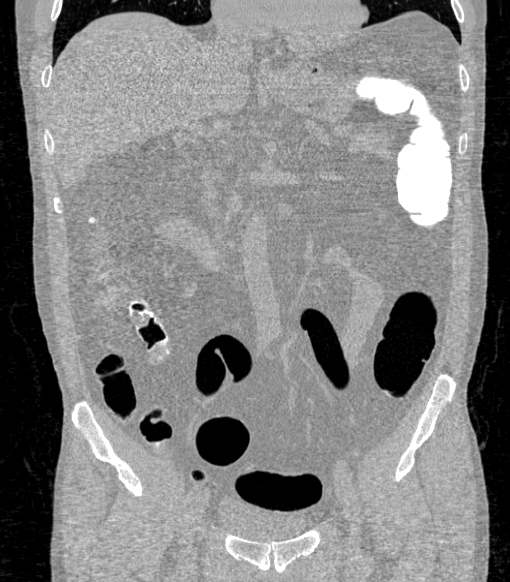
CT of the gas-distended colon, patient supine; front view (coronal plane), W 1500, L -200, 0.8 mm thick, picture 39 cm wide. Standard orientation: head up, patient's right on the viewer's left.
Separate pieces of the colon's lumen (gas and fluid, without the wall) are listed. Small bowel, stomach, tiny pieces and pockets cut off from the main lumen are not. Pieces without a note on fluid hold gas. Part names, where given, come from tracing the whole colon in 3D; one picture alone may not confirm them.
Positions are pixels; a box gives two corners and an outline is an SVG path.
Colon lumen: 4 pieces.
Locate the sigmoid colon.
On the patient's right, x1=196 y1=418 x2=248 y2=464, 3.6 cm wide; near the midline, x1=236 y1=471 x2=321 y2=510, 2.8 cm wide.
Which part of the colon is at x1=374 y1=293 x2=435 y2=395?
Sigmoid-descending junction, 3.7 cm wide.
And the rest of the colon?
Descending colon running into the left colic (splenic) flexure, on the patient's left, outline M365 78L395 80L412 87L424 96L428 113L438 120L442 139L448 146L445 157L450 174L447 212L441 219L432 223L413 220L399 196V154L411 142L421 119L409 110L381 111L372 97L359 96L356 86Z, 4.0 cm wide, fluid-filled, almost no gas, tagged (1070 HU).